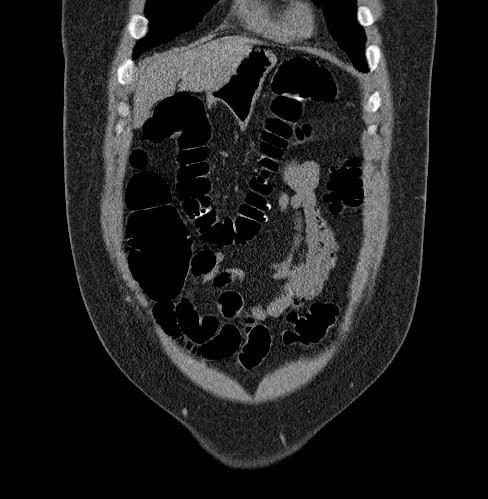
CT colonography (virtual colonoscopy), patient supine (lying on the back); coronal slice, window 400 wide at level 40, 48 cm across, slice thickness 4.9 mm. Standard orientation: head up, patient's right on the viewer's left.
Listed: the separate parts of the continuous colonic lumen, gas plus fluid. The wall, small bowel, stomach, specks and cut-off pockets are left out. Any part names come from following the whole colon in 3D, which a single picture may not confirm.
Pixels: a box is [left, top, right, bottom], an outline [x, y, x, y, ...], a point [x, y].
The open lumen of the colon shows in 17 places.
Ascending colon near the cecum, on the patient's right, at [127, 172, 170, 208]: 3.3 cm wide, gas-filled, no fluid. Cecum, on the patient's right, at [127, 206, 189, 300]: 4.8 cm wide, no fluid. Hepatic flexure, on the patient's right, at outline [149, 121, 153, 125, 158, 134, 158, 139, 152, 140, 146, 136, 144, 129, 145, 125]: 1.1 cm wide, filled with gas. Transverse colon running into the hepatic flexure, on the patient's right, at [155, 93, 209, 146]: 3.0 cm wide, gas only. Transverse colon, on the patient's right, at outline [200, 163, 206, 165, 206, 171, 190, 176, 206, 179, 205, 181, 209, 186, 203, 194, 211, 202, 207, 212, 213, 213, 208, 219, 199, 224, 198, 220, 202, 217, 190, 214, 185, 208, 185, 201, 180, 195, 180, 184, 183, 182, 179, 178, 180, 170, 183, 167, 187, 168]: 2.3 cm wide, both gas and fluid. Transverse colon near the hepatic flexure, on the patient's right, at [181, 148, 206, 162]: 1.1 cm wide, filled with gas. Transverse colon, on the patient's right, at outline [238, 218, 255, 222, 258, 225, 257, 230, 251, 237, 242, 237, 244, 242, 238, 234, 236, 236, 237, 242, 235, 242, 236, 238, 233, 235, 231, 241, 224, 244, 221, 241, 210, 242, 204, 239, 203, 233, 200, 230, 210, 221, 213, 220, 208, 225, 210, 229, 219, 223, 224, 229, 225, 222, 230, 220, 232, 230, 233, 231, 235, 229, 236, 231, 236, 222]: 1.7 cm wide, almost all gas. Transverse colon, near the midline, at outline [242, 206, 249, 206, 260, 212, 260, 216, 264, 219, 256, 219, 247, 214, 244, 214, 242, 212]: 0.9 cm wide, gas-filled, no fluid. Transverse colon, near the midline, at [250, 197, 261, 205]: 0.7 cm wide, no fluid. Transverse colon, near the midline, at outline [265, 134, 271, 134, 277, 138, 282, 139, 282, 141, 284, 141, 284, 144, 282, 146, 278, 146, 272, 142, 265, 140]: 0.8 cm wide, filled with gas. Transverse colon, near the midline, at [264, 145, 279, 155]: 0.8 cm wide, gas-filled, no fluid. Transverse colon, on the patient's left, at outline [270, 119, 280, 121, 283, 124, 289, 126, 290, 130, 288, 132, 288, 135, 284, 137, 269, 129, 267, 122]: 1.2 cm wide, gas-filled, no fluid. Splenic flexure running into the transverse colon, on the patient's left, at outline [294, 58, 301, 58, 307, 61, 309, 65, 314, 62, 319, 69, 326, 71, 335, 88, 335, 93, 331, 98, 325, 99, 325, 95, 322, 93, 320, 98, 316, 100, 313, 99, 312, 92, 305, 97, 302, 94, 302, 87, 292, 91, 282, 89, 276, 92, 273, 90, 272, 84, 275, 82, 274, 79, 280, 67, 283, 64, 290, 65]: 2.6 cm wide, no fluid. Transverse colon, on the patient's left, at [273, 100, 299, 119]: 1.6 cm wide, gas-filled, no fluid. Sigmoid colon, on the patient's left, at [284, 332, 297, 343]: 0.9 cm wide, gas only. Sigmoid colon near the descending colon, on the patient's left, at outline [316, 305, 326, 306, 333, 316, 333, 319, 330, 323, 325, 325, 326, 327, 323, 329, 321, 335, 316, 340, 312, 341, 304, 337, 299, 331, 298, 324, 289, 320, 287, 317, 293, 312, 298, 321, 300, 322, 303, 320, 307, 322, 307, 315, 311, 316, 313, 314, 312, 308]: 1.9 cm wide, filled with gas. Descending colon, on the patient's left, at outline [356, 169, 360, 170, 359, 174, 354, 175, 351, 178, 354, 180, 360, 179, 361, 184, 357, 188, 361, 189, 362, 196, 352, 196, 346, 200, 340, 198, 337, 201, 330, 199, 325, 201, 323, 197, 326, 194, 331, 196, 332, 193, 336, 191, 334, 188, 330, 188, 329, 185, 330, 181, 334, 179, 333, 174, 341, 170]: 2.1 cm wide, gas-filled, no fluid.